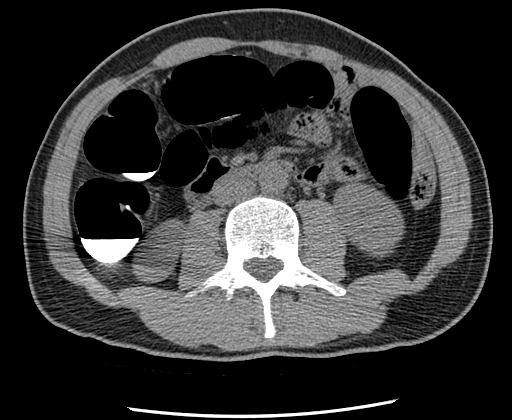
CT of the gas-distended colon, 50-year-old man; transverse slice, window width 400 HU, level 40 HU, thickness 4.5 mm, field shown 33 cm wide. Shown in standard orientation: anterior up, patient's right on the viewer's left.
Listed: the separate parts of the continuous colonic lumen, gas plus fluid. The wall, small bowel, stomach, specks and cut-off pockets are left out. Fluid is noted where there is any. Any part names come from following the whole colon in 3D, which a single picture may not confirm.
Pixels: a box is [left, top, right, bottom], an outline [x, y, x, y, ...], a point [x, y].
The fluid lies against the back wall of the bowel, so the patient is supine (face up).
Height: about 3 cm above the top of the iliac crests. 4 separate pieces of colon lumen.
Ascending colon, on the patient's right, at [75, 180, 146, 261]: 3.1 cm wide, fluid fills about 25%, tagged bright, near 1300 HU, up to 17 mm deep, fluid at [82, 236, 136, 261]. Transverse colon, on the patient's right, at [85, 92, 160, 179]: 3.6 cm wide, 5% of it is fluid, contrast-tagged, about 1550 HU, up to 7 mm deep, fluid at [124, 170, 153, 179]. Transverse colon, on the patient's right, at [165, 56, 270, 122]: 4.0 cm wide. Descending colon, on the patient's left, at [352, 89, 409, 183]: 3.2 cm wide.